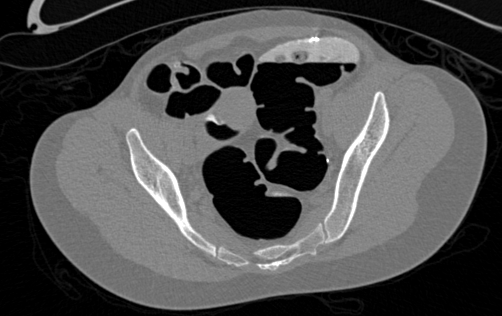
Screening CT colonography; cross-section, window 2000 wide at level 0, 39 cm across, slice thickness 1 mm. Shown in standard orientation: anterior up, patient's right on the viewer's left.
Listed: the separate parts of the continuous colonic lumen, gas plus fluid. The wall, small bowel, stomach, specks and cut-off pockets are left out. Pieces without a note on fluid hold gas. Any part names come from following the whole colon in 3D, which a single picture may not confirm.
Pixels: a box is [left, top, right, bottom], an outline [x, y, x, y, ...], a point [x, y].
Position: prone (face down), as the fluid layers on the front side.
Level: about 8 cm below the top of the iliac crests. The open lumen of the colon shows in 2 places.
1. Rectosigmoid region, near the midline: outline [224, 147, 244, 153, 242, 162, 251, 163, 259, 176, 253, 185, 264, 185, 266, 197, 282, 193, 285, 194, 282, 197, 298, 200, 298, 217, 286, 233, 272, 238, 246, 236, 220, 214, 206, 185, 203, 165, 211, 154]; 3.6 cm wide.
2. Sigmoid colon, near the midline: outline [312, 37, 339, 37, 355, 42, 358, 62, 349, 71, 340, 64, 338, 78, 326, 84, 318, 85, 301, 75, 294, 78, 296, 83, 312, 90, 312, 106, 303, 110, 314, 112, 313, 137, 322, 147, 316, 153, 323, 155, 326, 163, 321, 180, 311, 189, 299, 190, 268, 180, 256, 161, 255, 146, 260, 139, 271, 139, 275, 145, 264, 166, 268, 171, 278, 165, 282, 152, 304, 154, 308, 150, 286, 137, 294, 126, 279, 132, 261, 125, 257, 109, 265, 105, 257, 104, 251, 84, 258, 72, 259, 55, 279, 44, 304, 42]; 3.5 cm wide; fluid fills about 25%, tagged bright, near 350 HU, up to 22 mm deep, fluid at [259, 37, 358, 64].